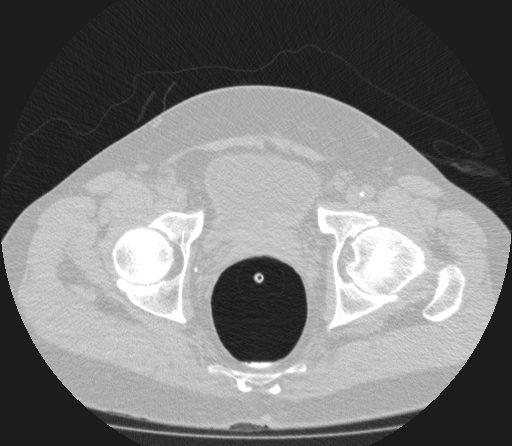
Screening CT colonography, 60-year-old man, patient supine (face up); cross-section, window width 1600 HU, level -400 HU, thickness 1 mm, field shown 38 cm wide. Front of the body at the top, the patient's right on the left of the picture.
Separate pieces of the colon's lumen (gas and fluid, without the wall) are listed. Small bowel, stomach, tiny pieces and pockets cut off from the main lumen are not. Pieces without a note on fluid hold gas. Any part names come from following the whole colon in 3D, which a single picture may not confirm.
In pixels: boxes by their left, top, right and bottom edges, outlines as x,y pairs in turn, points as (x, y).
Height: about 15 cm below the top of the iliac crests. The open lumen of the colon shows in one place.
1. Rectum, near the midline: (l=211, t=257, r=306, b=360); 7.0 cm wide; gas-filled; some tagged residue lies along the wall.